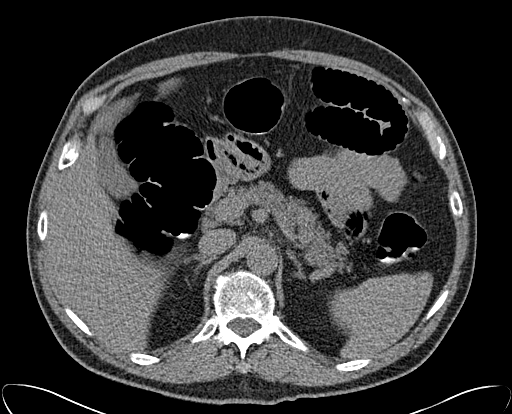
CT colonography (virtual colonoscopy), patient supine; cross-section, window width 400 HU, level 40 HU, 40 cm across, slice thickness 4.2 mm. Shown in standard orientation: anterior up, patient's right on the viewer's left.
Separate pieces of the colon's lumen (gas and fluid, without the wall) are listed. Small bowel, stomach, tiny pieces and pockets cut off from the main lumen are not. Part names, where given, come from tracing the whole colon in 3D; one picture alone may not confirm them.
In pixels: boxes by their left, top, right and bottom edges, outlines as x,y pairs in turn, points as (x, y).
The slice lies about 14 cm above the top of the iliac crests. 3 separate pieces of colon lumen.
1. Transverse colon running into the right colic (hepatic) flexure, on the patient's right: outline (149,104,169,110,171,118,162,120,161,128,172,125,174,129,181,127,192,132,201,153,189,158,206,161,214,175,208,202,190,206,198,214,187,237,178,237,162,227,157,231,168,240,163,248,140,244,131,233,120,231,118,225,127,225,122,208,126,203,133,207,136,196,150,210,153,208,141,192,144,184,163,187,150,174,144,180,136,178,131,170,138,158,136,154,128,161,120,154,125,137,118,138,118,129); 4.0 cm wide; under 5% fluid, tagged (350 HU), up to 5 mm deep, fluid at (l=176, t=232, r=189, b=237).
2. Transverse colon, near the midline: (l=225, t=79, r=281, b=131); 3.8 cm wide; no fluid.
3. Descending colon, on the patient's left: (l=381, t=215, r=425, b=252); 2.5 cm wide; filled with gas.